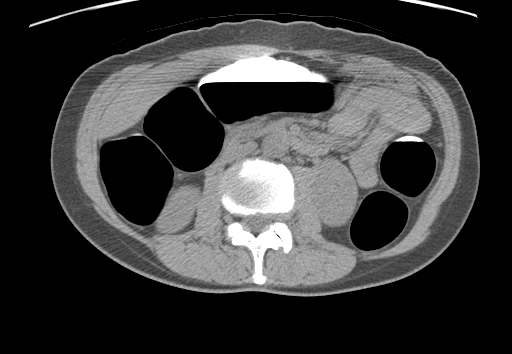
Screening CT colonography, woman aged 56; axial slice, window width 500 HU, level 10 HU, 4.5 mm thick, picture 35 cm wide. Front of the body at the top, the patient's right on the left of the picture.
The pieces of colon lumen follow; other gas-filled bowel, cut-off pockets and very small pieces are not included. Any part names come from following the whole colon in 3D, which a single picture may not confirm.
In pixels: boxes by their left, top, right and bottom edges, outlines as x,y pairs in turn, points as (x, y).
The fluid lies against the anterior wall of the bowel, so the patient is prone (lying on the front).
The slice lies about 6 cm above the top of the iliac crests. The open lumen of the colon shows in 5 places.
Ascending colon near the right colic (hepatic) flexure, on the patient's right, at (l=101, t=137, r=171, b=222): 4.3 cm wide, gas-filled, no fluid. Transverse colon near the right colic (hepatic) flexure, on the patient's right, at (l=145, t=89, r=222, b=170): 4.0 cm wide, gas only. Transverse colon, across the midline, at (l=201, t=60, r=329, b=121): 3.7 cm wide, fluid fills about 40%, tagged (940 HU), up to 18 mm deep, fluid at (l=201, t=60, r=324, b=85). Descending colon, on the patient's left, at (l=351, t=193, r=406, b=248): 3.1 cm wide, filled with gas. Transverse colon near the splenic flexure, on the patient's left, at (l=381, t=137, r=433, b=193): 3.4 cm wide, fluid fills about 5%, tagged bright, near 1140 HU, up to 4 mm deep, fluid at (l=397, t=137, r=421, b=142).